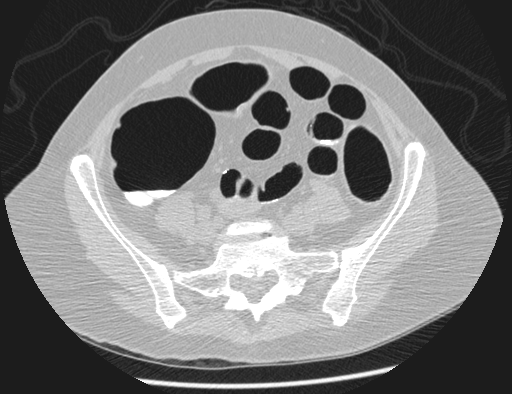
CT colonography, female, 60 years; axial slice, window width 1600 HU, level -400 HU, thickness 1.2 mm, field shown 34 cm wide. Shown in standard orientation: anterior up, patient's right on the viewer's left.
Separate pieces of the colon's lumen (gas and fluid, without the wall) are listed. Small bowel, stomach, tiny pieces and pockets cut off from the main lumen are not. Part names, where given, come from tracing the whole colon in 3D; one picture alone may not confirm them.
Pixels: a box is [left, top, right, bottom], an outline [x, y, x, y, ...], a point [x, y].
Position: supine, as the fluid layers on the back side.
Height: about 3 cm below the top of the iliac crests. 3 separate pieces of colon lumen.
1. Ascending colon near the cecum, on the patient's right: [112, 97, 214, 204]; 5.9 cm wide; 5% of it is fluid, contrast-tagged, about 980 HU, up to 11 mm deep, fluid at [124, 189, 175, 204].
2. Transverse colon, near the midline: [192, 63, 267, 110]; 2.9 cm wide; gas only.
3. Sigmoid-descending junction, on the patient's left: [344, 128, 390, 200]; 2.9 cm wide; gas only.